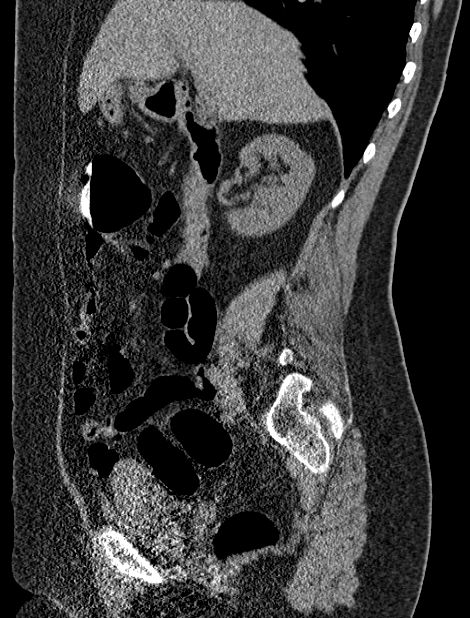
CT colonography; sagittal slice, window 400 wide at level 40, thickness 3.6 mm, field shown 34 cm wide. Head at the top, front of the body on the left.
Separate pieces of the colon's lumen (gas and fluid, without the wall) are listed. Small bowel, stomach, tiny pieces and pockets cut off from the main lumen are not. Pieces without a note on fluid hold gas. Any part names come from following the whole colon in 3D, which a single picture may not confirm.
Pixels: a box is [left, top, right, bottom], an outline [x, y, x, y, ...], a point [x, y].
Position: prone, as the fluid layers on the anterior side.
The plane lies 5 cm right of the midline. Colon lumen: 4 pieces.
| Part | Place | Width | Content |
| --- | --- | --- | --- |
| colon | [81, 156, 148, 224] | 4.1 cm | fluid fills about 15%, tagged bright, near 360 HU, up to 10 mm deep, fluid at [81, 165, 94, 223] |
| colon | outline [150, 432, 158, 434, 166, 444, 178, 450, 182, 455, 197, 482, 192, 492, 177, 491, 156, 474, 153, 464, 143, 454, 140, 446, 142, 437] | 2.2 cm | gas |
| colon | [174, 412, 230, 465] | 2.8 cm | gas |
| rectum | outline [242, 515, 262, 518, 272, 530, 273, 538, 269, 542, 267, 540, 260, 544, 229, 550, 221, 554, 221, 551, 219, 552, 216, 546, 221, 529, 230, 523, 230, 520] | 2.3 cm | gas |